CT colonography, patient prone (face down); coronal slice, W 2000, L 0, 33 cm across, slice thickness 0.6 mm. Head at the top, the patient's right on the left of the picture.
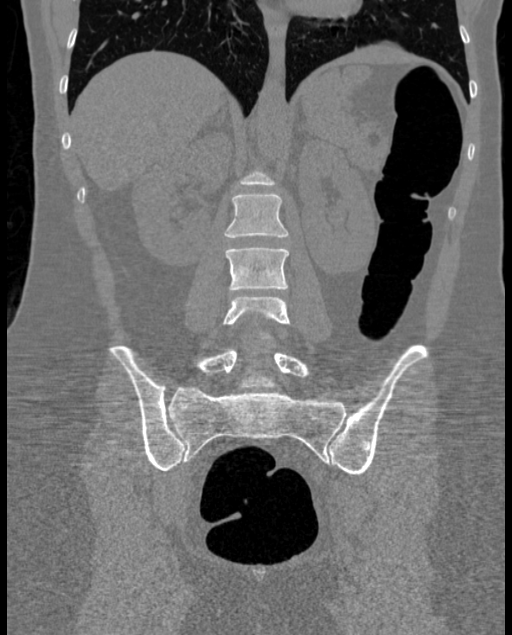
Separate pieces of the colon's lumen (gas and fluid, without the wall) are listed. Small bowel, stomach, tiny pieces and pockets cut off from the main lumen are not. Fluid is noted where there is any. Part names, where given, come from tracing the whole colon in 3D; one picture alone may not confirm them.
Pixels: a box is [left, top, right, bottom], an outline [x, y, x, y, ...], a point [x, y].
The open lumen of the colon shows in 2 places.
1. Rectum near the sigmoid colon, across the midline: [200, 446, 317, 564]; 4.8 cm wide.
2. Descending colon near the splenic flexure, on the patient's left: outline [419, 67, 433, 70, 451, 96, 461, 131, 458, 161, 448, 183, 438, 193, 431, 196, 427, 191, 423, 195, 413, 191, 409, 195, 411, 199, 427, 201, 423, 211, 426, 216, 421, 221, 430, 223, 429, 246, 420, 269, 409, 281, 411, 289, 400, 315, 383, 336, 373, 338, 361, 331, 359, 321, 365, 277, 377, 246, 380, 224, 384, 222, 375, 201, 376, 185, 385, 175, 383, 169, 391, 153, 398, 117, 398, 85]; 4.4 cm wide.